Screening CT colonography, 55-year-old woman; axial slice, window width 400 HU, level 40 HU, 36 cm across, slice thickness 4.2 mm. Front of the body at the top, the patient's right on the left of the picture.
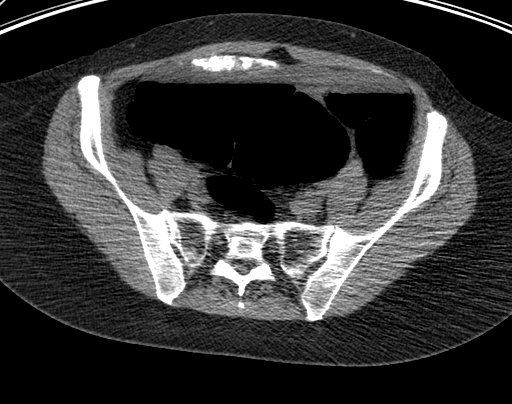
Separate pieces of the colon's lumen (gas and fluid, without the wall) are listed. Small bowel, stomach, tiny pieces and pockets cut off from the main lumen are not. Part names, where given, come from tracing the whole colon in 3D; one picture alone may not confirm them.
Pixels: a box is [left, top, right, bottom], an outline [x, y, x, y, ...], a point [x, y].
Position: prone (lying on the front), as the fluid layers on the front side.
Height: about 5 cm below the iliac crests. Colon lumen: 3 pieces.
1. Loop of colon, across the midline: [136, 55, 347, 181]; 6.3 cm wide; about 20% fluid, up to 23 mm deep, fluid at [140, 55, 290, 87].
2. Loop of colon, near the midline: outline [224, 181, 244, 184, 254, 190, 255, 193, 267, 202, 269, 206, 264, 207, 269, 211, 265, 214, 261, 214, 246, 208, 245, 205, 224, 200, 214, 192, 216, 190, 213, 188, 215, 184, 217, 185, 219, 183, 218, 182]; 1.4 cm wide; no fluid.
3. Loop of colon, on the patient's left: outline [351, 77, 392, 81, 407, 90, 405, 97, 410, 110, 404, 140, 396, 161, 385, 171, 375, 171, 368, 166, 357, 142, 358, 131, 376, 115, 367, 113, 351, 124, 330, 102, 338, 97, 332, 94, 333, 88]; 3.1 cm wide; fluid fills about 25%, untagged (0 HU), up to 14 mm deep, fluid at [332, 77, 407, 96].